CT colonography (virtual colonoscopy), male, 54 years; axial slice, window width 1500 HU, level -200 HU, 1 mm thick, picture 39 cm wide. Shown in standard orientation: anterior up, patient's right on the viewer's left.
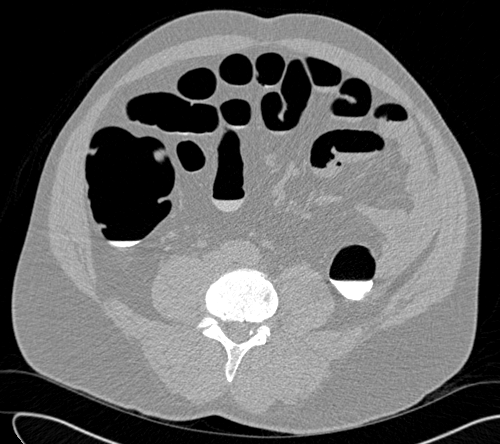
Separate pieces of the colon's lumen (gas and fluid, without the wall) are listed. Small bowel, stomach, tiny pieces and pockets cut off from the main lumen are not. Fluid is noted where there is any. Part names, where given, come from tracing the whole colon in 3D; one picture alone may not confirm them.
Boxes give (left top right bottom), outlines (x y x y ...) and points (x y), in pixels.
Patient supine (face up): fluid settles along the back wall.
The slice lies at the top of the iliac crests. The open lumen of the colon shows in 2 places.
Cecum near the ascending colon, on the patient's right, at (86 127 174 246): 5.7 cm wide, a little fluid, tagged (1060 HU), up to 5 mm deep, fluid at (109 240 138 246). Descending colon near the sigmoid colon, on the patient's left, at (330 246 374 299): 3.3 cm wide, 35% of it is fluid, tagged (1110 HU), up to 17 mm deep, fluid at (331 278 371 299).